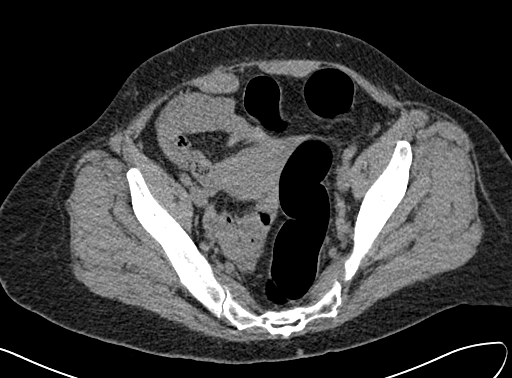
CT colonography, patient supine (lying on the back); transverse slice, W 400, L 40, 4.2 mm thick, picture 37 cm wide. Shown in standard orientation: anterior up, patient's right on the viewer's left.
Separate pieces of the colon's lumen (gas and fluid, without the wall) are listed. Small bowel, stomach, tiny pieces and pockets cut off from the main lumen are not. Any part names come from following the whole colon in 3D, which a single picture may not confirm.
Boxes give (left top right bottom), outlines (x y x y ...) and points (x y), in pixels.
Height: about 8 cm below the iliac crests. Colon lumen: 4 pieces.
Sigmoid colon, near the midline, at (245 77 278 125): 2.3 cm wide, gas only. Upper rectum or lowest sigmoid colon, near the midline, at (269 285 281 299): 0.6 cm wide, gas-filled, no fluid. Sigmoid colon near the rectum, on the patient's left, at (272 143 329 297): 3.1 cm wide, no fluid. Sigmoid colon, on the patient's left, at (305 70 352 114): 3.2 cm wide, gas-filled, no fluid.